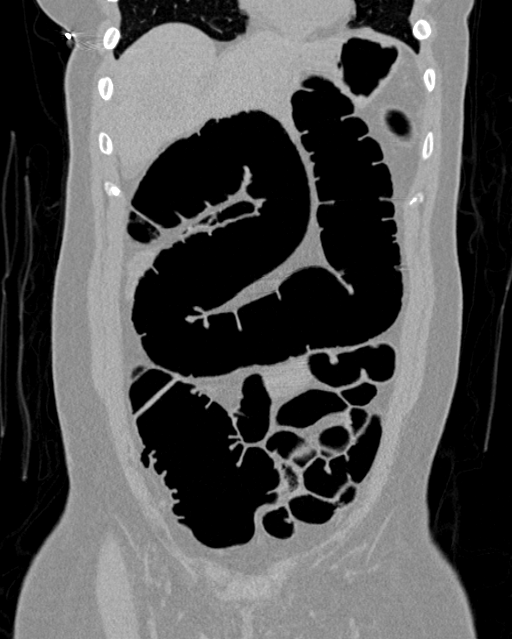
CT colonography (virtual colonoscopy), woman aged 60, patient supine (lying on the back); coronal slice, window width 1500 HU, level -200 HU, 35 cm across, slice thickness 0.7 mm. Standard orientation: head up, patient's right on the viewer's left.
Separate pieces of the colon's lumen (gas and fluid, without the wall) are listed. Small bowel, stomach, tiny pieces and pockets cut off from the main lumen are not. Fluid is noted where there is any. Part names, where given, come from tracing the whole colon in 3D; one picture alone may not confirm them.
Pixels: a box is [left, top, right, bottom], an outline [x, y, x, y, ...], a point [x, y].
Colon lumen: 6 pieces.
Ascending colon, on the patient's right, at outline [131, 212, 133, 212, 136, 215, 134, 219, 135, 222, 142, 223, 143, 225, 146, 221, 155, 228, 150, 235, 153, 236, 153, 238, 150, 238, 148, 241, 140, 241, 133, 238, 128, 232, 129, 223, 134, 221, 130, 218]: 1.1 cm wide. Ascending colon, on the patient's right, at outline [151, 369, 160, 370, 169, 375, 171, 378, 133, 412, 134, 410, 130, 397, 131, 386, 145, 372]: 1.5 cm wide. Transverse colon near the hepatic flexure, across the midline, at outline [312, 77, 329, 81, 349, 99, 352, 112, 339, 119, 364, 122, 367, 132, 356, 139, 375, 141, 382, 158, 370, 164, 382, 163, 389, 172, 391, 195, 377, 198, 393, 205, 391, 217, 380, 220, 392, 220, 396, 228, 390, 235, 399, 255, 393, 268, 401, 275, 396, 317, 357, 344, 306, 344, 303, 353, 222, 374, 183, 375, 161, 366, 142, 344, 147, 333, 138, 333, 132, 320, 140, 279, 150, 269, 159, 274, 153, 264, 162, 250, 258, 216, 267, 200, 247, 191, 253, 175, 243, 164, 236, 191, 215, 204, 204, 199, 203, 209, 189, 218, 175, 210, 174, 226, 164, 227, 132, 204, 156, 159, 173, 143, 200, 136, 209, 120, 251, 111, 276, 120, 303, 165, 309, 212, 301, 240, 283, 261, 217, 306, 193, 305, 200, 313, 184, 320, 202, 319, 208, 329, 209, 315, 232, 313, 241, 332, 239, 308, 272, 293, 280, 300, 279, 286, 308, 268, 325, 269, 353, 295, 344, 270, 335, 269, 324, 253, 317, 211, 335, 200, 319, 199, 315, 152, 301, 140, 309, 130, 299, 131, 293, 118, 293, 94, 312, 92, 303, 85]: 4.9 cm wide. Ascending colon near the cecum, on the patient's right, at outline [177, 382, 192, 385, 191, 395, 197, 392, 198, 397, 209, 398, 205, 410, 214, 402, 226, 412, 236, 432, 227, 438, 239, 439, 227, 447, 232, 450, 239, 443, 242, 446, 234, 463, 237, 468, 250, 447, 262, 449, 272, 460, 278, 482, 265, 494, 275, 497, 255, 507, 253, 533, 244, 543, 213, 547, 199, 540, 189, 526, 179, 522, 185, 517, 173, 510, 180, 502, 172, 495, 178, 490, 167, 486, 166, 469, 160, 473, 155, 469, 156, 450, 153, 448, 147, 454, 147, 467, 141, 460, 146, 446, 137, 419]: 5.2 cm wide. Sigmoid colon, on the patient's left, at outline [381, 345, 391, 348, 394, 355, 392, 374, 385, 380, 373, 380, 366, 369, 360, 367, 359, 375, 354, 381, 335, 387, 319, 380, 312, 373, 309, 363, 312, 355, 326, 354, 329, 363, 334, 365, 339, 362, 339, 354, 352, 353, 367, 346, 376, 349]: 2.0 cm wide. Sigmoid colon, on the patient's left, at [388, 112, 407, 134]: 1.0 cm wide.